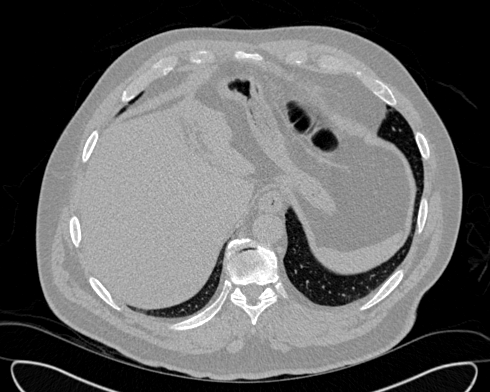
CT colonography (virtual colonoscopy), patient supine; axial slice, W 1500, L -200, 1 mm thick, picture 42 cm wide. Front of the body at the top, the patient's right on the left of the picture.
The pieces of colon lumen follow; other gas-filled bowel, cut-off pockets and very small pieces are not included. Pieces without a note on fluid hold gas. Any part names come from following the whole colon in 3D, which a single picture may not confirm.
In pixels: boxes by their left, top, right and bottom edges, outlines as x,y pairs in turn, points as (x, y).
The slice lies about 20 cm above the iliac crests. Colon lumen: 3 pieces.
Left colic (splenic) flexure running into the transverse colon, on the patient's left, at (l=290, t=108, r=302, b=121): 0.8 cm wide. Left colic (splenic) flexure, on the patient's left, at (l=295, t=116, r=308, b=130): 0.9 cm wide. Left colic (splenic) flexure, on the patient's left, at (l=313, t=131, r=335, b=149): 1.5 cm wide.
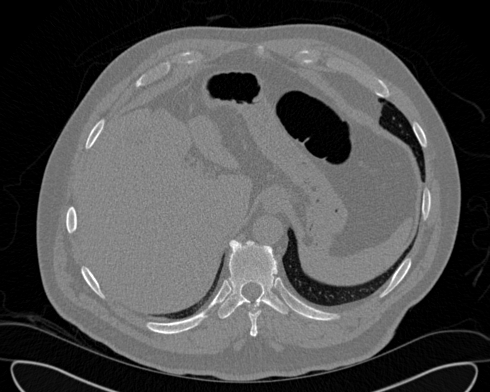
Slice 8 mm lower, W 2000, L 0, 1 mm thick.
The open lumen of the colon shows in one place.
Left colic (splenic) flexure running into the transverse colon, on the patient's left, at outline (292,91,316,99,346,123,350,149,343,161,335,163,327,160,326,156,316,156,305,145,309,136,301,141,288,132,277,114,277,104,285,94): 3.5 cm wide.
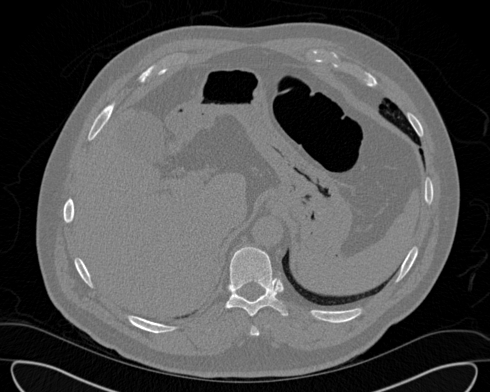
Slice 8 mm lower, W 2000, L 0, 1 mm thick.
Colon lumen: one piece.
Left colic (splenic) flexure running into the transverse colon, on the patient's left, at outline (285,77,305,84,310,97,316,93,325,96,341,109,341,120,348,117,360,127,357,157,351,167,342,171,327,169,281,126,273,103,277,96,293,88,279,90): 4.4 cm wide.